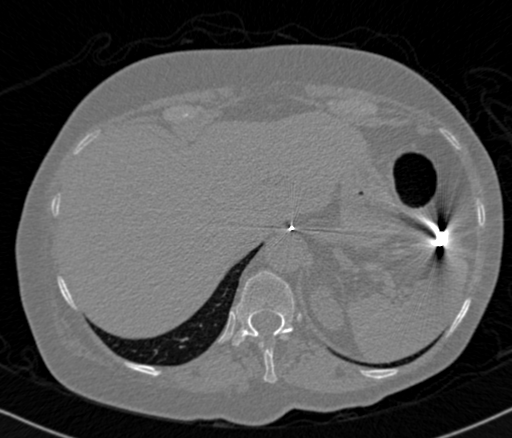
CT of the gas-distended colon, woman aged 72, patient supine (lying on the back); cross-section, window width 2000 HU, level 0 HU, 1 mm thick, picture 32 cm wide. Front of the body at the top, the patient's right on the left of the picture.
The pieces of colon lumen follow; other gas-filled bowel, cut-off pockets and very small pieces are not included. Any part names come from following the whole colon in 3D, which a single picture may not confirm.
In pixels: boxes by their left, top, right and bottom edges, outlines as x,y pairs in turn, points as (x, y).
Level: about 17 cm above the top of the iliac crests. The open lumen of the colon shows in one place.
Colon, on the patient's left, at (l=394, t=154, r=435, b=206): 2.5 cm wide, no fluid.